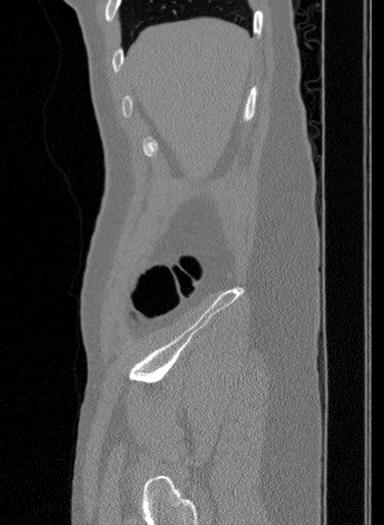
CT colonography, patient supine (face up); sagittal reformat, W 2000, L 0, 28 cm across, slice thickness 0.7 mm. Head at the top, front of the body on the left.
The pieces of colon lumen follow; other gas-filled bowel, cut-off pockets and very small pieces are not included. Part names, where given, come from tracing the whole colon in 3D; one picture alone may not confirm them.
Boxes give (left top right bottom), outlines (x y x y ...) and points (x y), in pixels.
The plane lies 12 cm right of the midline. The open lumen of the colon shows in 3 places.
| Part | Place | Width | Content |
| --- | --- | --- | --- |
| ascending colon near the cecum | (132 266 178 316) | 2.9 cm | no fluid |
| ascending colon | outline (174 266 176 266 190 278 190 284 193 287 193 289 189 291 187 296 185 296 182 293 181 285 177 275 173 270) | 0.8 cm | filled with gas |
| ascending colon | (180 257 200 278) | 1.0 cm | gas-filled, no fluid |